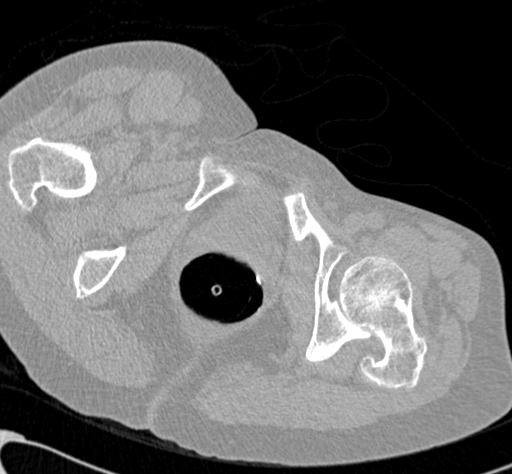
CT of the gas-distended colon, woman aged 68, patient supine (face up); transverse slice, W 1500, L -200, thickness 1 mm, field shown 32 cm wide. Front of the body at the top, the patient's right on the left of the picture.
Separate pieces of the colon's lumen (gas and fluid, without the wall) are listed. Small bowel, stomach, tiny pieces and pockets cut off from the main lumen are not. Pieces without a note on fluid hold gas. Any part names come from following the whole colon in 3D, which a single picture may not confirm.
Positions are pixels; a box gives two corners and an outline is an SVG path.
Height: about 17 cm below the iliac crests. The open lumen of the colon shows in one place.
Rectum at x1=180 y1=254 x2=261 y2=322: 3.9 cm wide.